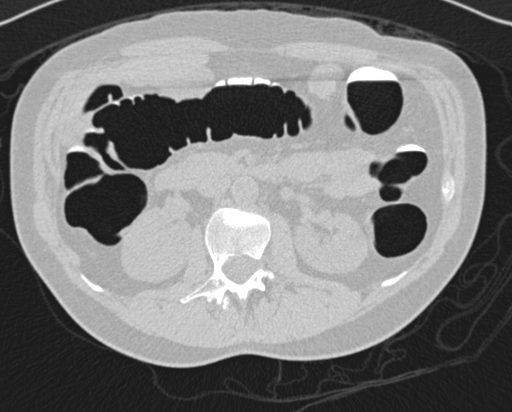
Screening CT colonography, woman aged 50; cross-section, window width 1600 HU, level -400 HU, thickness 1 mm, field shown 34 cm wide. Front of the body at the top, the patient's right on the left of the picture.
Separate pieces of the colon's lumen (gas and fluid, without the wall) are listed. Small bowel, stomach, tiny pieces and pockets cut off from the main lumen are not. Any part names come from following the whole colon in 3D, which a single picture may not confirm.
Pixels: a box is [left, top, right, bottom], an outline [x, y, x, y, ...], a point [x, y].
Patient prone (lying on the front): fluid settles along the front wall.
Level: about 8 cm above the iliac crests. 6 separate pieces of colon lumen.
Hepatic flexure, on the patient's right, at outline [70, 153, 86, 154, 97, 162, 97, 166, 102, 172, 86, 177, 70, 187, 66, 187, 65, 172, 68, 164, 67, 156]: 1.7 cm wide, no fluid. Hepatic flexure, on the patient's right, at [65, 174, 145, 244]: 3.4 cm wide, filled with gas. Transverse colon running into the hepatic flexure, across the midline, at outline [242, 78, 293, 92, 308, 110, 309, 123, 303, 127, 298, 117, 293, 135, 285, 121, 280, 136, 234, 131, 219, 140, 207, 126, 204, 141, 187, 136, 185, 145, 169, 145, 164, 161, 149, 168, 128, 166, 110, 139, 104, 151, 122, 169, 85, 144, 87, 134, 105, 132, 93, 118, 107, 106, 126, 99, 134, 105, 145, 95, 177, 104, 202, 100, 218, 82]: 3.9 cm wide, under 5% fluid, tagged bright, near 680 HU, up to 7 mm deep, fluid at [216, 78, 276, 87]. Transverse colon, on the patient's left, at [348, 67, 402, 133]: 3.4 cm wide, fluid fills about 20%, tagged bright, near 920 HU, up to 11 mm deep, fluid at [348, 67, 396, 83]. Transverse colon near the splenic flexure, on the patient's left, at outline [409, 145, 420, 147, 423, 150, 426, 158, 425, 165, 420, 172, 412, 174, 406, 180, 390, 183, 388, 185, 398, 189, 400, 194, 396, 199, 385, 200, 380, 194, 380, 190, 385, 185, 379, 179, 377, 173, 371, 173, 371, 164, 377, 164, 376, 171, 378, 172, 389, 161, 400, 157, 398, 156, 398, 149]: 1.8 cm wide, about 10% fluid, tagged bright, near 900 HU, up to 6 mm deep, fluid at [398, 145, 423, 153]. Descending colon, on the patient's left, at [374, 204, 425, 256]: 3.1 cm wide, filled with gas.
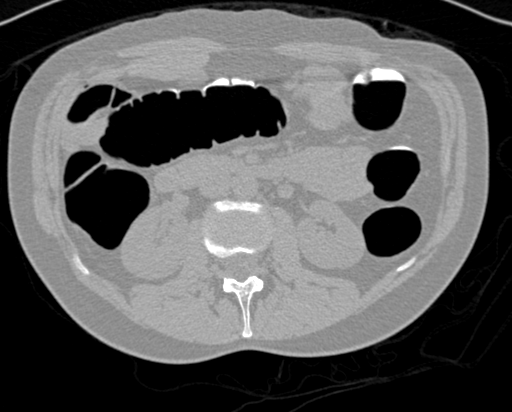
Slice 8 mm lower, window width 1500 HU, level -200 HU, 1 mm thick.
The open lumen of the colon shows in 6 places.
Ascending colon near the hepatic flexure, on the patient's right, at outline [78, 152, 91, 152, 97, 155, 99, 157, 99, 160, 66, 186, 64, 178, 68, 161, 71, 156]: 1.3 cm wide, gas-filled, no fluid. Ascending colon near the hepatic flexure, on the patient's right, at outline [102, 165, 105, 172, 135, 173, 145, 180, 148, 188, 145, 207, 113, 248, 106, 248, 94, 240, 69, 217, 66, 208, 66, 193]: 4.2 cm wide, gas-filled, no fluid. Transverse colon running into the hepatic flexure, on the patient's right, at outline [219, 79, 249, 81, 266, 89, 279, 102, 284, 125, 277, 119, 277, 132, 268, 136, 256, 129, 253, 135, 240, 133, 221, 142, 212, 138, 209, 147, 190, 146, 188, 151, 168, 161, 147, 166, 103, 149, 100, 140, 110, 116, 123, 106, 133, 107, 134, 100, 142, 102, 144, 96, 162, 92, 171, 92, 178, 100, 182, 92, 198, 91, 204, 98, 207, 86]: 4.2 cm wide, a little fluid, tagged (660 HU), up to 7 mm deep, fluid at [208, 79, 256, 88]. Transverse colon, on the patient's left, at [353, 68, 404, 129]: 3.2 cm wide, fluid fills about 20%, tagged (870 HU), up to 12 mm deep, fluid at [354, 68, 403, 85]. Descending colon, on the patient's left, at [363, 207, 420, 255]: 3.0 cm wide, gas only. Transverse colon near the splenic flexure, on the patient's left, at [367, 146, 419, 200]: 2.8 cm wide, 5% of it is fluid, contrast-tagged, about 600 HU, up to 3 mm deep, fluid at [390, 146, 409, 150].
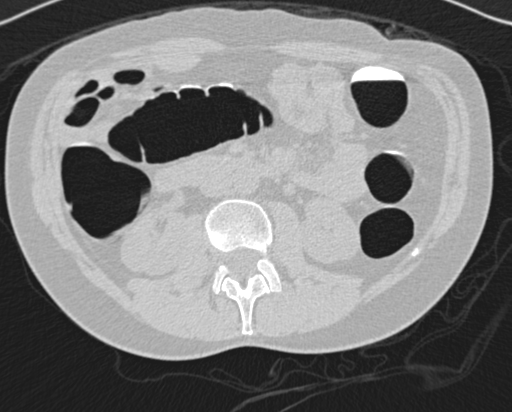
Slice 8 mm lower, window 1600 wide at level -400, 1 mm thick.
5 separate pieces of colon lumen.
Ascending colon near the hepatic flexure, on the patient's right, at [62, 143, 149, 237]: 4.4 cm wide, gas only. Transverse colon running into the hepatic flexure, on the patient's right, at outline [220, 84, 229, 84, 233, 91, 256, 101, 269, 112, 271, 122, 265, 125, 260, 111, 256, 131, 248, 133, 243, 121, 241, 135, 163, 162, 148, 162, 141, 143, 139, 161, 110, 144, 110, 131, 147, 101, 164, 93, 173, 93, 179, 100, 184, 85, 195, 85, 208, 97, 209, 90]: 4.0 cm wide, gas, with bright residue at its wall. Transverse colon, on the patient's left, at [351, 67, 406, 126]: 3.3 cm wide, about 25% fluid, tagged (950 HU), up to 11 mm deep, fluid at [352, 67, 402, 83]. Descending colon, on the patient's left, at [360, 209, 412, 257]: 2.9 cm wide, gas only. Transverse colon, on the patient's left, at [365, 154, 411, 202]: 2.7 cm wide, filled with gas.